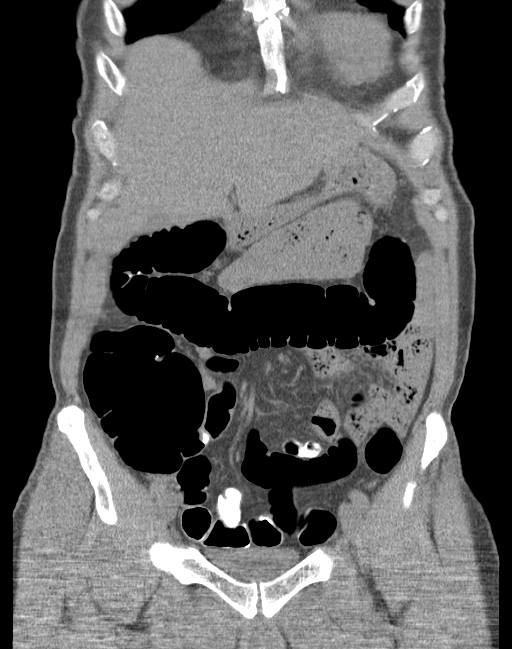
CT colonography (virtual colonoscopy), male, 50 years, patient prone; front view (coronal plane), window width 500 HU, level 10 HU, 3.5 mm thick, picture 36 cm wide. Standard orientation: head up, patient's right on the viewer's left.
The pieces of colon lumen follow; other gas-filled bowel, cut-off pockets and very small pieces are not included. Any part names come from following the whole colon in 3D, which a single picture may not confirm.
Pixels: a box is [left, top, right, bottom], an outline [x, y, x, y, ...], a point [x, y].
Colon lumen: 6 pieces.
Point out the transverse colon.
Across the midline, outline [388, 239, 408, 254, 412, 309, 393, 337, 385, 334, 373, 344, 357, 334, 355, 346, 337, 346, 335, 336, 332, 344, 326, 338, 325, 345, 314, 347, 307, 332, 300, 346, 290, 344, 290, 333, 285, 344, 273, 345, 269, 334, 266, 346, 257, 337, 255, 348, 220, 352, 161, 321, 127, 313, 113, 285, 116, 275, 127, 277, 118, 291, 134, 277, 145, 277, 145, 293, 152, 278, 190, 278, 224, 298, 228, 312, 233, 296, 250, 288, 316, 286, 325, 301, 329, 288, 349, 286, 358, 301, 362, 294, 373, 308, 377, 301, 364, 275, 374, 247], 3.7 cm wide, gas only; on the patient's right, [115, 223, 223, 271], 3.0 cm wide, no fluid.
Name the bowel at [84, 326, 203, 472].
Cecum, 6.1 cm wide, gas, with bright residue at its wall.
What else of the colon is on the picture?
Sigmoid colon, near the midline, [272, 489, 293, 528], 1.2 cm wide, gas only.
Sigmoid colon, on the patient's left, outline [318, 512, 329, 514, 333, 517, 333, 529, 326, 538, 320, 540, 319, 542, 305, 544, 302, 542, 301, 538, 306, 536, 312, 517], 1.6 cm wide, no fluid.
Sigmoid colon, on the patient's left, [366, 437, 400, 471], 2.2 cm wide, gas-filled, no fluid.